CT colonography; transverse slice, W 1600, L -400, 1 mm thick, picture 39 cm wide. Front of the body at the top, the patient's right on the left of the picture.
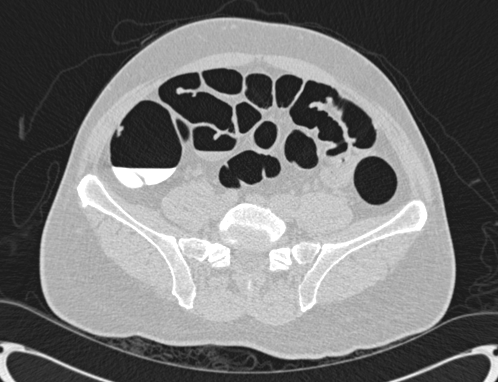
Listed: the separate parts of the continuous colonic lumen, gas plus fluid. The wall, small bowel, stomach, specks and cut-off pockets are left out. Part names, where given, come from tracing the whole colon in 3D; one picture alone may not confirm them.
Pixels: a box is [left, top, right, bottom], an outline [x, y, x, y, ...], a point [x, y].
The fluid lies against the back wall of the bowel, so the patient is supine (face up).
Level: about 3 cm below the top of the iliac crests. 5 separate pieces of colon lumen.
Colonic loop, on the patient's right, at [111, 101, 180, 186]: 4.9 cm wide, fluid fills about 20%, tagged bright, near 840 HU, up to 17 mm deep, fluid at [113, 165, 174, 186]. Colonic loop, on the patient's right, at [177, 120, 188, 138]: 0.6 cm wide, gas-filled, no fluid. Colonic loop, near the midline, at outline [245, 151, 252, 151, 259, 155, 268, 155, 275, 158, 279, 164, 279, 171, 273, 176, 267, 176, 263, 166, 260, 172, 261, 178, 258, 181, 248, 183, 237, 177, 239, 185, 237, 187, 225, 186, 219, 177, 221, 168, 224, 166, 228, 169, 228, 161]: 2.3 cm wide, no fluid. Colonic loop, on the patient's left, at [285, 130, 317, 167]: 2.1 cm wide, gas only. Colonic loop, on the patient's left, at [354, 157, 396, 203]: 3.2 cm wide, filled with gas.